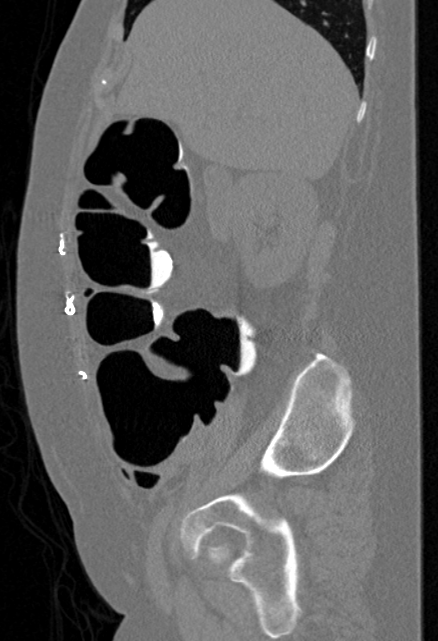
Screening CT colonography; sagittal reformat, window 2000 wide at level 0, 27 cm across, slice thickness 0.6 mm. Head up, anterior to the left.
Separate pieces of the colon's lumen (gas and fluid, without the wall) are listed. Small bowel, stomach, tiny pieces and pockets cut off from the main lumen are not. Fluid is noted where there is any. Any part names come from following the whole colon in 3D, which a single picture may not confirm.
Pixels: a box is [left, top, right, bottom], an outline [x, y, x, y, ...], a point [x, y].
The fluid lies against the posterior wall of the bowel, so the patient is supine (lying on the back).
The plane lies 7 cm right of the midline. The open lumen of the colon shows in 5 places.
1. Colonic loop: [76, 212, 171, 288]; 4.2 cm wide; fluid fills about 15%, tagged bright, near 1040 HU, up to 18 mm deep, fluid at [143, 230, 171, 288].
2. Colonic loop: [79, 191, 110, 209]; 1.1 cm wide.
3. Colonic loop: outline [139, 119, 165, 124, 176, 139, 177, 159, 171, 167, 186, 174, 189, 197, 188, 213, 176, 227, 165, 227, 153, 218, 152, 212, 165, 199, 164, 193, 157, 195, 147, 208, 141, 208, 124, 191, 127, 178, 119, 170, 106, 185, 93, 183, 85, 176, 85, 164, 110, 125, 126, 122, 121, 133, 128, 136]; 3.4 cm wide; gas-filled; some tagged residue lies along the wall.
4. Colonic loop: [87, 293, 163, 344]; 3.1 cm wide; 10% of it is fluid, tagged bright, near 1450 HU, up to 10 mm deep, fluid at [148, 299, 163, 328].
5. Colonic loop: outline [197, 310, 208, 312, 214, 319, 229, 319, 236, 325, 238, 319, 243, 321, 252, 331, 247, 338, 255, 344, 253, 365, 246, 371, 234, 370, 223, 362, 218, 365, 228, 385, 224, 398, 213, 400, 215, 411, 207, 424, 195, 412, 187, 433, 179, 436, 162, 460, 152, 465, 125, 460, 114, 448, 115, 438, 104, 411, 97, 380, 101, 362, 114, 352, 135, 352, 154, 376, 184, 383, 192, 372, 151, 347, 161, 338, 178, 342, 181, 336, 174, 330, 175, 320, 185, 312]; 4.8 cm wide; about 5% fluid, tagged (900 HU), up to 13 mm deep, fluid at [237, 319, 256, 371].